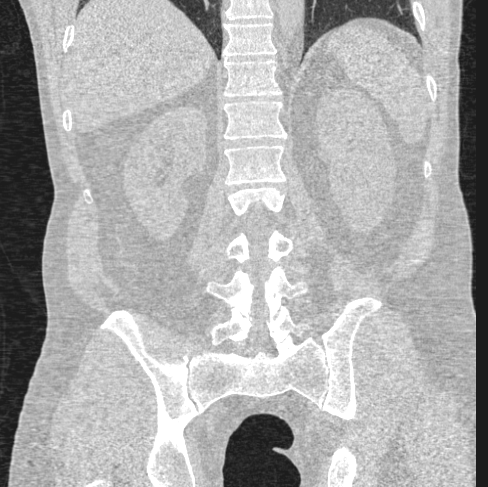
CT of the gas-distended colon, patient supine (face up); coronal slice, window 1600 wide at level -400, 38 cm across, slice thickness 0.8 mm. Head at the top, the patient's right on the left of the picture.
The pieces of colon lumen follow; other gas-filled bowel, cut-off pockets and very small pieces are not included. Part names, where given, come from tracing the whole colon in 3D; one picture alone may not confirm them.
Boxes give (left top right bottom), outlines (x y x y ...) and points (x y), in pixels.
One piece of colon lumen.
Rectum, near the midline, at (223 414 299 486): 3.9 cm wide, gas-filled, no fluid.